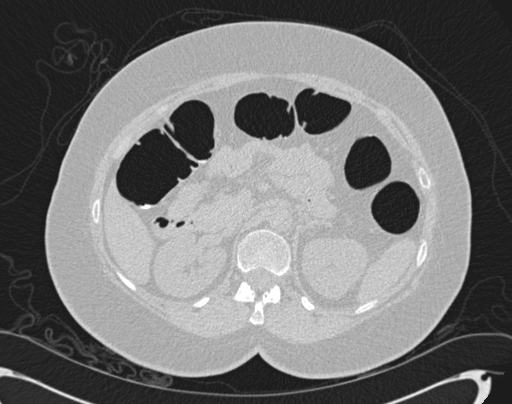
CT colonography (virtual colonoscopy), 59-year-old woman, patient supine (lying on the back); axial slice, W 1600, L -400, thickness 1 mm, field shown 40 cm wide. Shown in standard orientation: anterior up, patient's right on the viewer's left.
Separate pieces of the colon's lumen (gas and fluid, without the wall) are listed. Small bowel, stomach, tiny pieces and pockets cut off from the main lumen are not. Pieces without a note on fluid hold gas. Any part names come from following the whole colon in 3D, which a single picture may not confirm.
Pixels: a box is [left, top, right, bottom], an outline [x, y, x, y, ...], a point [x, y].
The slice lies about 14 cm above the iliac crests. 6 separate pieces of colon lumen.
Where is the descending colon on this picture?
On the patient's left, [372, 182, 418, 233], 3.5 cm wide.
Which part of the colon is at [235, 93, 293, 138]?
Transverse colon, 3.2 cm wide.
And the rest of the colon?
Hepatic flexure running into the ascending colon, on the patient's right, outline [154, 129, 165, 134, 187, 159, 197, 165, 190, 164, 188, 175, 184, 178, 177, 176, 177, 182, 155, 203, 137, 204, 119, 191, 117, 172, 132, 147, 140, 145, 139, 140], 4.3 cm wide, gas, with bright residue at its wall.
Hepatic flexure, on the patient's right, [164, 101, 213, 159], 3.1 cm wide.
Transverse colon, on the patient's left, [295, 89, 350, 133], 2.8 cm wide.
Transverse colon near the splenic flexure, on the patient's left, [345, 136, 390, 188], 3.3 cm wide.
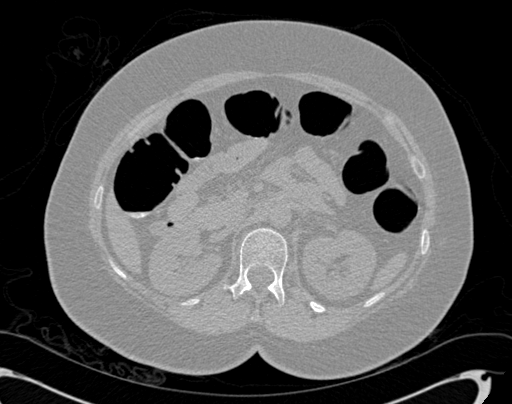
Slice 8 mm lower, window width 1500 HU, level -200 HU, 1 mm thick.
The open lumen of the colon shows in 6 places.
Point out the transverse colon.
Near the midline, [225, 91, 279, 136], 3.3 cm wide; on the patient's left, [299, 92, 350, 135], 3.2 cm wide; on the patient's left, [343, 141, 388, 193], 2.9 cm wide.
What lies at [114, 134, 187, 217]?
Hepatic flexure running into the ascending colon, 4.3 cm wide, a little fluid, tagged bright, near 220 HU, up to 5 mm deep, fluid at [125, 211, 147, 217].
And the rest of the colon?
Hepatic flexure, on the patient's right, [165, 100, 210, 157], 3.4 cm wide.
Descending colon near the splenic flexure, on the patient's left, [374, 189, 416, 231], 3.0 cm wide.
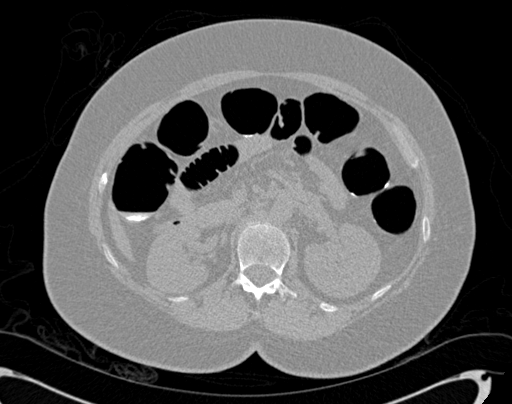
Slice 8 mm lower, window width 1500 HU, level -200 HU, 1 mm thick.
The open lumen of the colon shows in 6 places.
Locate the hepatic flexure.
Hepatic flexure running into the ascending colon, on the patient's right, [113, 143, 176, 221], 4.0 cm wide, 10% of it is fluid, tagged bright, near 350 HU, up to 10 mm deep, fluid at [116, 209, 154, 221]; on the patient's right, [158, 101, 207, 155], 3.4 cm wide.
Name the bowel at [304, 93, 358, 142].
Transverse colon, 3.0 cm wide.
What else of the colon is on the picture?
Transverse colon, near the midline, [221, 89, 276, 133], 3.5 cm wide.
Transverse colon, on the patient's left, [342, 148, 389, 194], 2.9 cm wide.
Descending colon, on the patient's left, [372, 186, 415, 233], 3.2 cm wide.